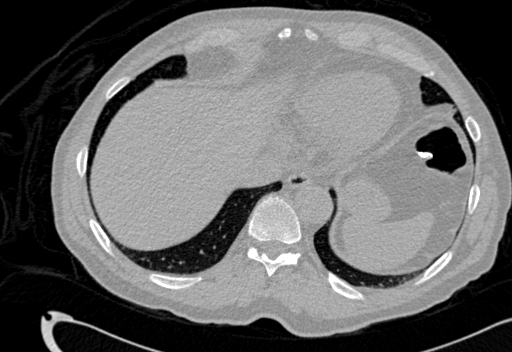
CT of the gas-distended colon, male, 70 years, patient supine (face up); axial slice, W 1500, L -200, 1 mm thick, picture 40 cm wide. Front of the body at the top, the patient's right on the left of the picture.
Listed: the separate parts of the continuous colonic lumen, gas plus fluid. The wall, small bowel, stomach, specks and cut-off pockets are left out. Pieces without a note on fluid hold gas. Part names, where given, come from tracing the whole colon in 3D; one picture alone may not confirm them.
In pixels: boxes by their left, top, right and bottom edges, outlines as x,y pairs in turn, points as (x, y).
Height: about 16 cm above the top of the iliac crests. The open lumen of the colon shows in one place.
1. Splenic flexure, on the patient's left: outline (444,127,450,129,455,134,465,157,464,163,452,171,429,166,427,161,433,158,433,153,428,150,417,149,417,142,421,138); 2.3 cm wide; gas-filled; some tagged residue lies along the wall.
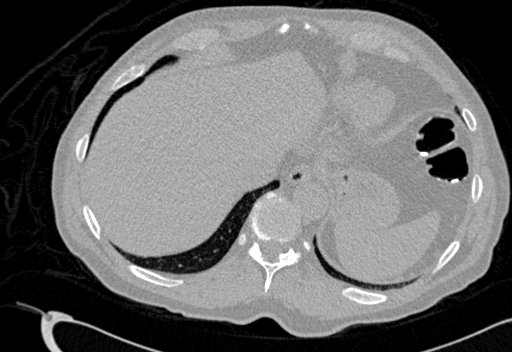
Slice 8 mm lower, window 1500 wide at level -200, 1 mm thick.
2 separate pieces of colon lumen.
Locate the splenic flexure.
On the patient's left, (l=416, t=118, r=453, b=150), 2.0 cm wide, gas, with bright residue at its wall; on the patient's left, (l=427, t=148, r=467, b=180), 2.1 cm wide, gas, with bright residue at its wall.
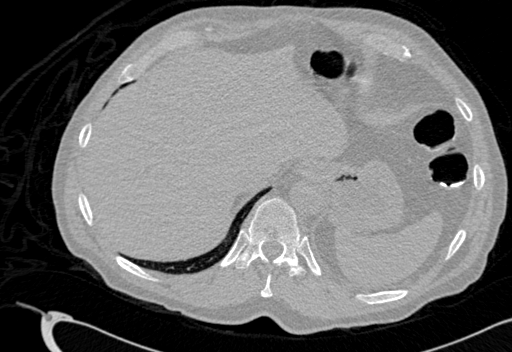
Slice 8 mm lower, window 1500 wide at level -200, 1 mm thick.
Colon lumen: 3 pieces.
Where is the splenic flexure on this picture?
On the patient's left, (l=414, t=111, r=453, b=146), 2.3 cm wide; on the patient's left, (l=430, t=154, r=467, b=184), 2.0 cm wide, gas, with bright residue at its wall.
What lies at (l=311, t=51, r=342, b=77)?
Transverse colon, 1.9 cm wide.